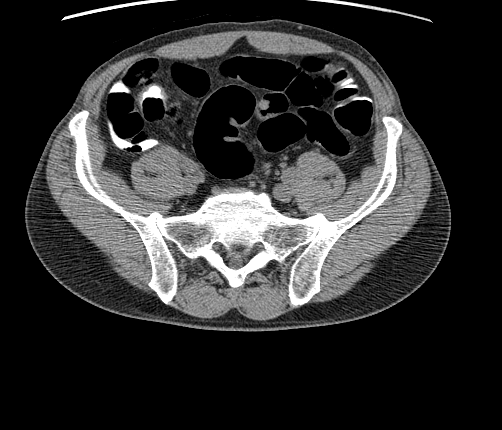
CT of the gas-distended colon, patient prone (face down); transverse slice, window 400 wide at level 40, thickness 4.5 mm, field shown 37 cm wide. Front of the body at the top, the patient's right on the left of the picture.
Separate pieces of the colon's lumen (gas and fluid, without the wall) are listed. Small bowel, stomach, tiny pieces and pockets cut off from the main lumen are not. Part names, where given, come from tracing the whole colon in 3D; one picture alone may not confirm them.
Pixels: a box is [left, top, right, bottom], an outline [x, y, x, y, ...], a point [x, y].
Height: about 5 cm below the top of the iliac crests. 5 separate pieces of colon lumen.
1. Cecum, on the patient's right: [109, 86, 131, 119]; 1.4 cm wide; about 20% fluid, contrast-tagged, about 750 HU, up to 7 mm deep, fluid at [111, 86, 127, 95].
2. Cecum, on the patient's right: [115, 114, 141, 136]; 1.4 cm wide; gas only.
3. Sigmoid colon, near the midline: [194, 86, 253, 177]; 2.6 cm wide; no fluid.
4. Sigmoid colon, on the patient's left: [335, 101, 370, 134]; 2.0 cm wide; gas-filled; some tagged residue lies along the wall.
5. Sigmoid colon, on the patient's left: [336, 89, 351, 98]; 0.6 cm wide; gas-filled; some tagged residue lies along the wall.